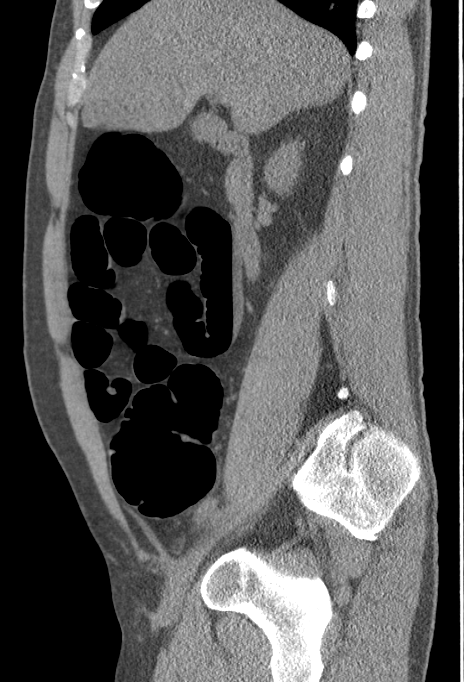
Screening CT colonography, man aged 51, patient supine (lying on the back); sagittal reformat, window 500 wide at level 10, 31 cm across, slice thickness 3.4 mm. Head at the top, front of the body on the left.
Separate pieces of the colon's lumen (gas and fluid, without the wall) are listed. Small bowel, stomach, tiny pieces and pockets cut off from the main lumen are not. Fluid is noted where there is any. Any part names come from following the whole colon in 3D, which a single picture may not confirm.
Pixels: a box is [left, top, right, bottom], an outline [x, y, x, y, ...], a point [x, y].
The plane lies 5 cm right of the midline. The open lumen of the colon shows in 2 places.
| Part | Place | Width |
| --- | --- | --- |
| hepatic flexure | [80, 136, 180, 218] | 4.6 cm |
| cecum near the ascending colon | [112, 365, 221, 516] | 4.7 cm |